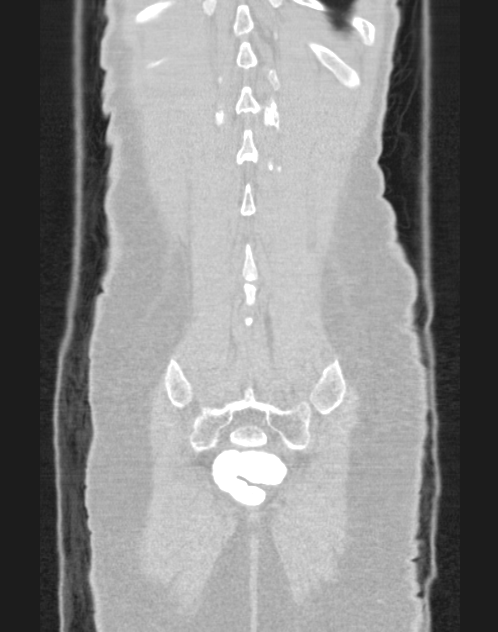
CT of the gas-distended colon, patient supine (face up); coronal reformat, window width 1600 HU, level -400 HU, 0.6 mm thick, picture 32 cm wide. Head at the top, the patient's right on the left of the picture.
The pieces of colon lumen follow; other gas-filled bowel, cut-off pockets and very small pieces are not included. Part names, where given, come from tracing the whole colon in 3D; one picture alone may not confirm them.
In pixels: boxes by their left, top, right and bottom edges, outlines as x,y pairs in turn, points as (x, y).
Colon lumen: one piece.
1. Rectum near the sigmoid colon, near the midline: (l=212, t=451, r=286, b=505); 1.9 cm wide; filled with fluid, tagged bright, near 1190 HU.